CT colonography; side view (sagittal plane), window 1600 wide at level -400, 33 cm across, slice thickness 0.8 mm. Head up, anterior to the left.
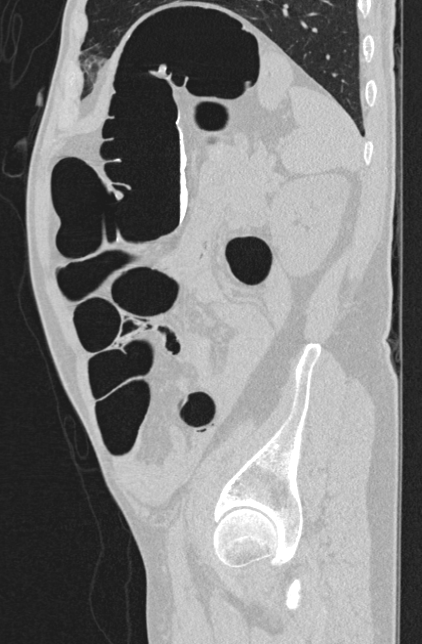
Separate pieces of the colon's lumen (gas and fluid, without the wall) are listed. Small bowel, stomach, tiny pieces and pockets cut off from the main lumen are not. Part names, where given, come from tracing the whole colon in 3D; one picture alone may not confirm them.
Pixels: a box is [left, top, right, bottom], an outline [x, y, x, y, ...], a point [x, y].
The fluid lies against the back wall of the bowel, so the patient is supine.
The plane lies 8 cm left of the midline. The open lumen of the colon shows in 3 places.
| Part | Place | Width | Content |
| --- | --- | --- | --- |
| loop of colon | outline [186, 6, 225, 13, 254, 37, 256, 80, 252, 85, 246, 80, 232, 98, 196, 95, 186, 87, 187, 75, 175, 84, 165, 62, 148, 70, 169, 85, 175, 127, 182, 131, 182, 220, 155, 239, 136, 242, 126, 240, 118, 227, 108, 241, 103, 220, 95, 250, 65, 256, 56, 244, 61, 218, 52, 199, 53, 169, 66, 158, 84, 162, 118, 202, 124, 194, 113, 184, 132, 188, 106, 173, 105, 164, 122, 160, 105, 159, 100, 152, 114, 139, 103, 137, 102, 130, 115, 118, 109, 110, 119, 60, 145, 19] | 5.7 cm | a little fluid, tagged bright, near 1030 HU, up to 6 mm deep, fluid at [179, 136, 186, 219] |
| loop of colon | [196, 102, 227, 130] | 2.1 cm | no fluid |
| loop of colon | [226, 237, 271, 284] | 3.3 cm | no fluid |